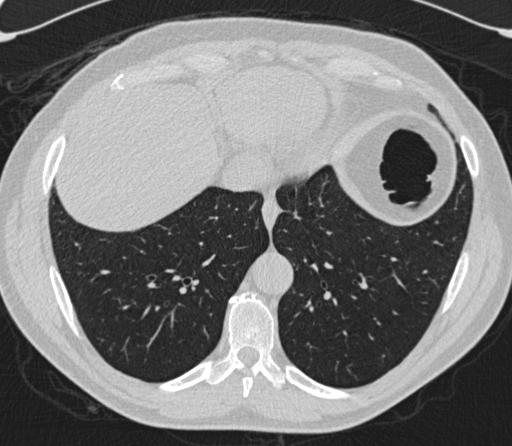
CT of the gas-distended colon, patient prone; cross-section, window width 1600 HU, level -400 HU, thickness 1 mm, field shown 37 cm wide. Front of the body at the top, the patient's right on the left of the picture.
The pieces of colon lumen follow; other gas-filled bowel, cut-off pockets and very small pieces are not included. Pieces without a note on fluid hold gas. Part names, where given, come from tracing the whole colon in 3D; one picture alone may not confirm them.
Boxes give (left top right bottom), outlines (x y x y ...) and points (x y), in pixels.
Height: about 23 cm above the top of the iliac crests. Colon lumen: one piece.
Splenic flexure, on the patient's left, at (380 130 435 203): 3.4 cm wide.